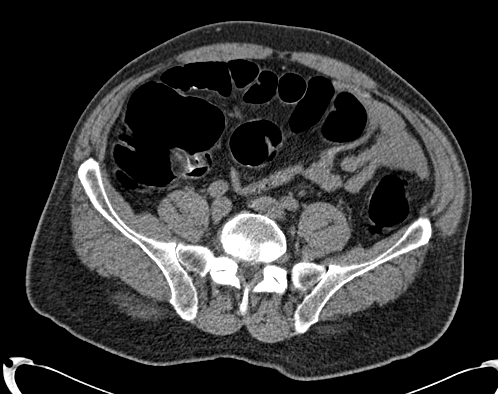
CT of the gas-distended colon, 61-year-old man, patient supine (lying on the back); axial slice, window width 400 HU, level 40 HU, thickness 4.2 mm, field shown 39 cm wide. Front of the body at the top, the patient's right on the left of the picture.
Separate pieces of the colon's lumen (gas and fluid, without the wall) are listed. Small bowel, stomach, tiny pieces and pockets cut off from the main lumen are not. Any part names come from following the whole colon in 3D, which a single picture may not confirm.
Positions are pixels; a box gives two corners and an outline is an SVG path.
Height: about 4 cm below the top of the iliac crests. 6 separate pieces of colon lumen.
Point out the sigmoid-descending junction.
On the patient's left, x1=370 y1=192 x2=407 y2=224, 2.3 cm wide, no fluid; on the patient's left, x1=380 y1=178 x2=404 y2=189, 0.9 cm wide, no fluid.
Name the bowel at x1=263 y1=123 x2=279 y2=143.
Sigmoid colon, 0.7 cm wide, filled with gas.
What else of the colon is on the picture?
Cecum near the ascending colon, on the patient's right, outline M152 83L182 98L207 103L223 119L221 131L205 148L193 151L185 145H160L172 176L162 184L139 180L116 159L118 147L140 154L131 143L143 142L127 113L134 94Z, 4.3 cm wide, gas only.
Sigmoid colon, near the midline, x1=231 y1=123 x2=266 y2=164, 2.5 cm wide, filled with gas.
Sigmoid colon, on the patient's left, x1=325 y1=94 x2=365 y2=140, 2.3 cm wide, gas-filled, no fluid.